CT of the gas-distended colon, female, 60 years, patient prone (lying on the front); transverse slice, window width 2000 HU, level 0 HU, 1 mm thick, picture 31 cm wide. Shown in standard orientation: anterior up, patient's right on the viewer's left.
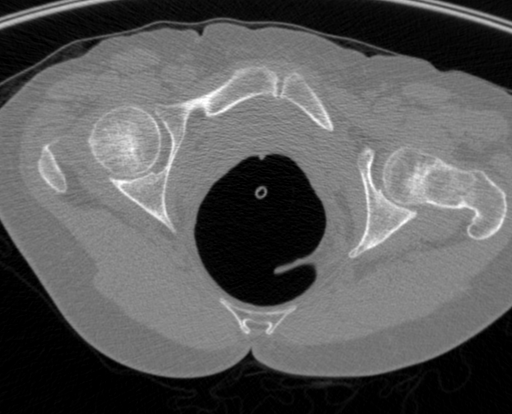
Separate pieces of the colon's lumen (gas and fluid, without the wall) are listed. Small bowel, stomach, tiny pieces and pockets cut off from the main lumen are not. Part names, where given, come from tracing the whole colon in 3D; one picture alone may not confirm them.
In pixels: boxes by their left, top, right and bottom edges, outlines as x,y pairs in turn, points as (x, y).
The slice lies about 13 cm below the top of the iliac crests. The open lumen of the colon shows in one place.
1. Rectum, across the midline: (l=195, t=155, r=324, b=304); 6.4 cm wide; gas-filled, no fluid.